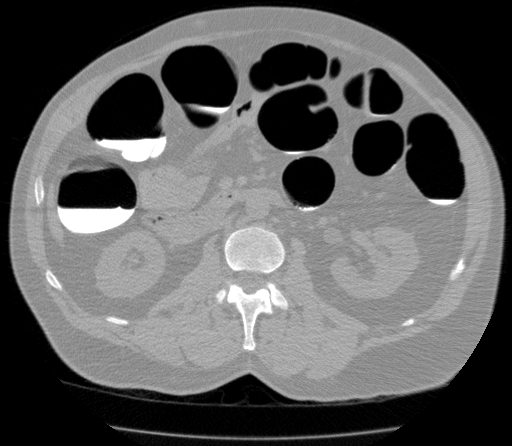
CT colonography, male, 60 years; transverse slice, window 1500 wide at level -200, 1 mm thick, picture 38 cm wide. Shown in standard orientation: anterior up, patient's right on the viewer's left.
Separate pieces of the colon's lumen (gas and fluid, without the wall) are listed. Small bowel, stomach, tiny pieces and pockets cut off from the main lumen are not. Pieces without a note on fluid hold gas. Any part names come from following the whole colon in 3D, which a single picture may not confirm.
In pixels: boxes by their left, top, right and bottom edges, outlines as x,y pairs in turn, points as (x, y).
Patient supine: fluid settles along the posterior wall.
Level: about 6 cm above the iliac crests. The open lumen of the colon shows in 12 places.
1. Ascending colon, on the patient's right: (l=59, t=168, r=135, b=233); 4.5 cm wide; fluid fills about 40%, tagged (1150 HU), up to 22 mm deep, fluid at (l=59, t=205, r=133, b=233).
2. Transverse colon, on the patient's right: (l=87, t=74, r=164, b=160); 4.7 cm wide; about 25% fluid, tagged (1140 HU), up to 19 mm deep, fluid at (l=95, t=135, r=164, b=160).
3. Transverse colon, on the patient's right: (l=162, t=46, r=236, b=111); 4.2 cm wide; under 5% fluid, contrast-tagged, about 780 HU, up to 4 mm deep, fluid at (l=207, t=106, r=226, b=111).
4. Transverse colon, on the patient's right: outline (186,108,187,110,193,113,195,112,198,114,209,115,215,118,215,120,213,123,206,126,199,126,189,118); 1.0 cm wide.
5. Sigmoid colon, on the patient's left: (l=250, t=43, r=326, b=89); 2.9 cm wide.
6. Sigmoid colon, on the patient's left: (l=258, t=85, r=337, b=149); 3.8 cm wide; gas-filled; some tagged residue lies along the wall.
7. Sigmoid colon, on the patient's left: (l=283, t=157, r=334, b=210); 3.5 cm wide; 5% of it is fluid, tagged (330 HU), up to 5 mm deep, fluid at (l=298, t=204, r=317, b=210).
8. Sigmoid colon, on the patient's left: (l=331, t=60, r=339, b=75); 0.6 cm wide.
9. Sigmoid colon, on the patient's left: (l=345, t=76, r=362, b=105); 1.1 cm wide.
10. Sigmoid colon, on the patient's left: (l=353, t=121, r=402, b=175); 3.5 cm wide.
11. Sigmoid colon, on the patient's left: (l=370, t=69, r=401, b=113); 2.3 cm wide.
12. Descending colon, on the patient's left: (l=406, t=114, r=463, b=204); 3.8 cm wide; about 5% fluid, tagged bright, near 740 HU, up to 5 mm deep, fluid at (l=430, t=198, r=456, b=204).